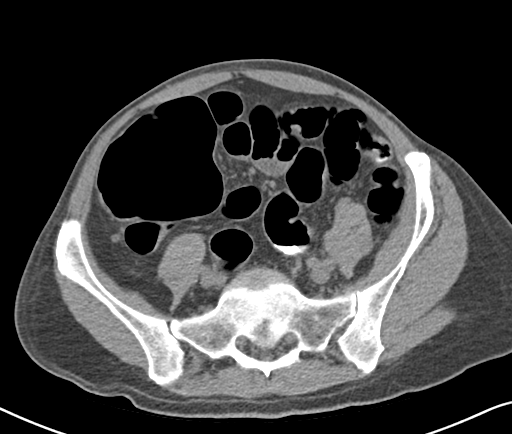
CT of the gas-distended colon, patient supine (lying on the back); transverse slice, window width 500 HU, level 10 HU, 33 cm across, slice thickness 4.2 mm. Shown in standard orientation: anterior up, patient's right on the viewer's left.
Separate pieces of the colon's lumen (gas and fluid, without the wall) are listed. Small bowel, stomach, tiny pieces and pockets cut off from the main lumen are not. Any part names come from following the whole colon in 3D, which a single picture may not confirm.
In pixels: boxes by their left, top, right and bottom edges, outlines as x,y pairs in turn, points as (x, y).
Level: about 4 cm below the iliac crests. The open lumen of the colon shows in 6 places.
1. Colon, on the patient's right: (l=99, t=97, r=221, b=218); 6.3 cm wide; filled with gas.
2. Colon, near the midline: (l=212, t=230, r=251, b=261); 1.9 cm wide; gas only.
3. Colon, near the midline: outline (281,195,286,196,296,205,296,212,288,216,285,219,286,222,291,226,299,222,307,237,306,241,302,243,302,247,291,253,278,248,277,243,272,239,266,228,266,213,269,205); 1.7 cm wide; fluid fills about 10%, tagged (530 HU), up to 7 mm deep, fluid at (l=277, t=243, r=302, b=253).
4. Colon, on the patient's left: (l=287, t=149, r=322, b=200); 2.0 cm wide; filled with gas.
5. Colon, on the patient's left: (l=369, t=187, r=400, b=212); 1.5 cm wide; gas-filled, no fluid.
6. Colon, on the patient's left: (l=375, t=169, r=392, b=182); 0.8 cm wide; gas-filled, no fluid.